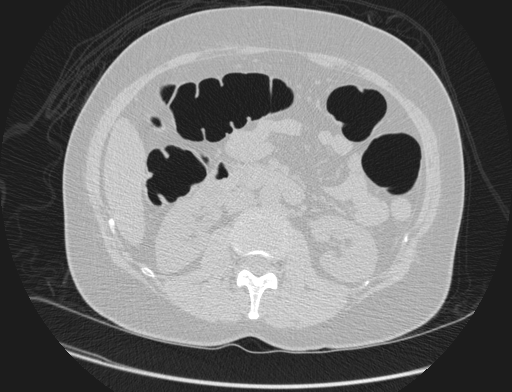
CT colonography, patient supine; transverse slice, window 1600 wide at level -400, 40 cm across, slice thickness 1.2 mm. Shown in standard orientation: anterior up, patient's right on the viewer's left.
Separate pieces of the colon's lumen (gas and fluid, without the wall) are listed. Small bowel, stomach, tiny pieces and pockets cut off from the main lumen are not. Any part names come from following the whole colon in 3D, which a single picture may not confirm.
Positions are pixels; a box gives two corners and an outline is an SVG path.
The slice lies about 8 cm above the iliac crests. 5 separate pieces of colon lumen.
1. Ascending colon, on the patient's right: x1=147 y1=146 x2=205 y2=204; 3.0 cm wide; gas-filled, no fluid.
2. Right colic (hepatic) flexure, on the patient's right: x1=162 y1=86 x2=174 y2=102; 0.8 cm wide; filled with gas.
3. Transverse colon near the right colic (hepatic) flexure, on the patient's right: outline M233 73L267 76L270 96L273 80H280L290 90L292 100L288 106L258 118L247 115L240 127L230 120L231 131L218 140L207 139L204 127L199 129L201 140L183 137L170 107L178 89L194 84L195 99L203 80L215 79L222 87L223 78Z; 3.3 cm wide; gas-filled, no fluid.
4. Transverse colon, on the patient's left: x1=327 y1=86 x2=385 y2=140; 3.0 cm wide; no fluid.
5. Descending colon, on the patient's left: x1=362 y1=134 x2=420 y2=193; 4.1 cm wide; filled with gas.